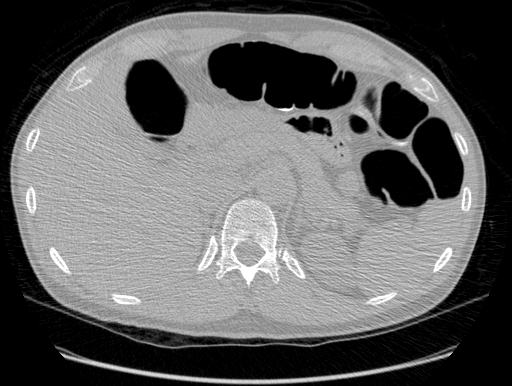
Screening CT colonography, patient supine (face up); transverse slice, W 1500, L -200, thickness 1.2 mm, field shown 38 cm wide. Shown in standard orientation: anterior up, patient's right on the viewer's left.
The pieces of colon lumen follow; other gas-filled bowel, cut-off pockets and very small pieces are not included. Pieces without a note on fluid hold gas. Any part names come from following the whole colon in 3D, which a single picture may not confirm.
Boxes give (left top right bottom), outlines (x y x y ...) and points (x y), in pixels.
Level: about 14 cm above the iliac crests. The open lumen of the colon shows in 6 places.
1. Right colic (hepatic) flexure, on the patient's right: (126 60 185 134); 3.9 cm wide.
2. Transverse colon, near the midline: (209 42 355 108); 3.8 cm wide.
3. Transverse colon, on the patient's left: (350 116 367 132); 1.0 cm wide.
4. Descending colon, on the patient's left: (361 150 432 205); 2.8 cm wide.
5. Transverse colon, on the patient's left: (380 82 427 138); 2.9 cm wide.
6. Descending colon near the left colic (splenic) flexure, on the patient's left: (413 118 462 198); 2.9 cm wide; gas, with bright residue at its wall.
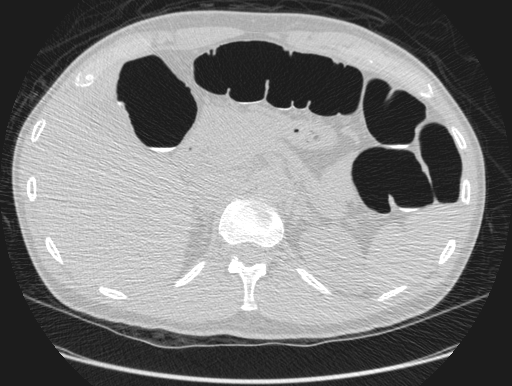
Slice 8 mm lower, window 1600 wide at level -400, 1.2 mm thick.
4 separate pieces of colon lumen.
1. Right colic (hepatic) flexure, on the patient's right: (117 56 196 146); 4.7 cm wide; gas, with bright residue at its wall.
2. Transverse colon, across the midline: (194 41 362 115); 3.7 cm wide.
3. Descending colon near the left colic (splenic) flexure, on the patient's left: outline (433 123 446 129 460 159 455 201 440 201 433 192 429 203 401 206 388 193 389 211 369 207 353 179 357 157 372 148 408 151 432 188 420 135 426 125); 3.6 cm wide; gas-filled; some tagged residue lies along the wall.
4. Transverse colon, on the patient's left: (363 79 424 143); 3.2 cm wide.
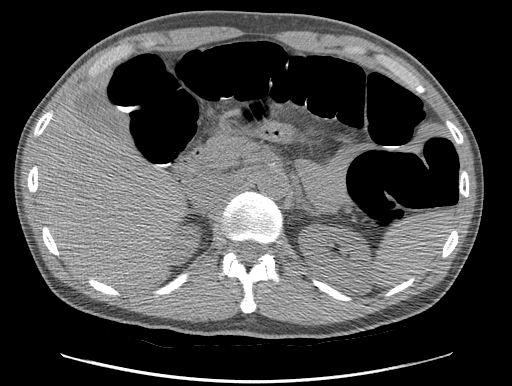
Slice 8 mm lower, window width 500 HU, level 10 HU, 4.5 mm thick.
Colon lumen: 4 pieces.
1. Right colic (hepatic) flexure, on the patient's right: outline (142 55 158 58 163 72 175 81 171 92 182 90 197 107 193 134 182 149 166 148 173 156 163 162 151 160 142 151 136 142 142 140 131 129 131 123 141 117 131 113 142 114 146 105 118 104 109 89 117 68); 3.8 cm wide; gas-filled; some tagged residue lies along the wall.
2. Transverse colon, across the midline: outline (262 42 279 46 286 55 280 67 286 83 293 58 301 58 303 68 309 57 329 57 359 67 363 72 361 123 344 122 337 116 338 110 330 117 312 112 308 95 301 103 294 100 291 91 285 98 277 98 272 75 262 95 245 99 236 97 236 85 230 95 212 99 185 82 182 60 188 53 196 51 201 55 216 47); 3.8 cm wide.
3. Descending colon, on the patient's left: (347 139 457 219); 3.2 cm wide.
4. Transverse colon, on the patient's left: (368 74 423 144); 3.6 cm wide; gas, with bright residue at its wall.